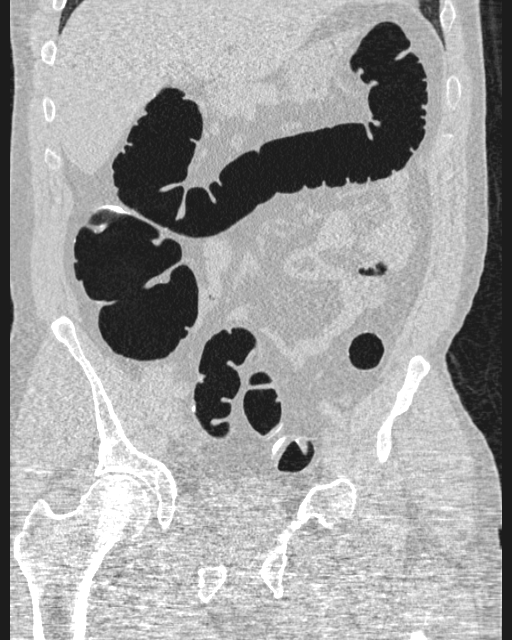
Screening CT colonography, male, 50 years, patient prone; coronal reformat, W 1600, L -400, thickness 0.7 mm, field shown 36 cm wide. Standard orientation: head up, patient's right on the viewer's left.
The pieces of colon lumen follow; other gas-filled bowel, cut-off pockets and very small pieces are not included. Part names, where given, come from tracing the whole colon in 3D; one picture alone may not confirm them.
Positions are pixels; a box gives two corners and an outline is an SVG path.
The open lumen of the colon shows in 7 places.
Cecum near the ascending colon, on the patient's right, at x1=75 y1=206 x2=197 y2=359: 4.9 cm wide, gas, with bright residue at its wall. Splenic flexure running into the transverse colon, across the midline, at outline M386 22L398 26L409 42L393 59L411 54L425 75L423 136L416 148H408L411 154L401 168L361 183L346 176L342 185L323 179L314 187L276 191L226 228L202 236L156 223L120 199L113 163L133 145L128 137L148 113L147 105L168 88L181 91L201 118L200 137L188 139L194 147L185 177L158 189L182 187L176 221L185 216L191 188H202L215 204L210 185L222 186L226 165L245 153L258 154L269 141L348 123L362 124L372 140L369 123L380 127L381 121L373 118L368 98L379 82L364 81L363 68L353 70L351 59L368 33Z: 4.1 cm wide, gas-filled, no fluid. Sigmoid colon, near the midline, at outline M232 329L249 332L254 345L241 363L236 364L231 359L225 362L236 372L239 386L233 397L219 398L221 403H228L230 407L224 417L209 421L213 427L226 423L225 433L217 436L204 428L196 414L195 389L206 377L199 371L206 343L223 330L231 334Z: 2.2 cm wide, filled with gas. Sigmoid colon, near the midline, at x1=244 y1=389 x2=280 y2=434: 2.2 cm wide, gas only. Sigmoid colon, near the midline, at x1=250 y1=373 x2=269 y2=383: 0.7 cm wide, no fluid. Sigmoid colon, on the patient's left, at outline M293 441L303 455H306L308 452L311 451L309 450V443L312 446V455L305 466L301 469L292 471L279 469V461L282 458V455L287 450V447Z: 1.5 cm wide, no fluid. Sigmoid-descending junction, on the patient's left, at x1=349 y1=333 x2=383 y2=369: 2.2 cm wide, no fluid.